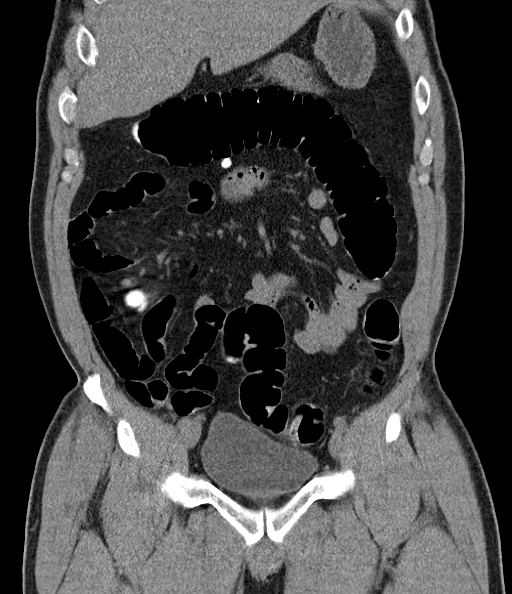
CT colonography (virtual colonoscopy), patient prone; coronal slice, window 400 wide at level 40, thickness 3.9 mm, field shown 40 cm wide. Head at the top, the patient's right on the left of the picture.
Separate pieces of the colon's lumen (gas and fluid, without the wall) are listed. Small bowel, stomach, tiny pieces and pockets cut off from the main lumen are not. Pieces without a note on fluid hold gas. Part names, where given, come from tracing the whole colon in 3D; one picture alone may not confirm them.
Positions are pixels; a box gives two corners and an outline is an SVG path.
The open lumen of the colon shows in 5 places.
1. Transverse colon, across the midline: outline M265 88L277 97L281 91L290 94L291 103L300 97L301 107L306 97L324 102L332 112L326 119L348 130L342 142L352 140V148L362 150L366 162L360 167L370 166L383 181L385 193L371 202L386 201L395 230L391 259L380 274L365 272L346 245L339 222L349 213L335 206L330 180L316 171L320 163L312 165L313 155L300 150L307 134L289 146L280 144L281 135L272 141L273 127L266 141L260 140L257 127L256 141L247 146L242 136L239 152L229 141L228 156L216 158L209 147L208 161L195 164L187 154L185 165L142 141L143 123L156 108L165 122L163 105L169 100H181L188 116L193 96L206 104L208 95L216 94L223 109V94L232 98L234 90L242 95L250 90L259 104Z; 3.5 cm wide; gas-filled; some tagged residue lies along the wall.
2. Sigmoid colon, near the midline: outline M253 305L272 309L279 317L283 335L282 343L272 348L280 349L283 355L282 366L272 370L280 374L281 383L270 385L271 389L279 391L278 400L263 406L266 414L258 422L246 411L241 397L242 385L247 378L265 371L263 368L251 370L246 362L250 350L260 345L256 341L251 342L252 335L244 331L241 333V346L232 349L227 341L226 328L231 314L241 309L247 315Z; 2.6 cm wide.
3. Sigmoid colon, near the midline: x1=267 y1=408 x2=285 y2=431; 1.1 cm wide.
4. Sigmoid colon, on the patient's left: outline M307 415L311 417L310 427L313 430L320 429L321 432L316 439L304 441L301 439L299 431L301 423Z; 1.1 cm wide.
5. Sigmoid colon, on the patient's left: x1=366 y1=301 x2=397 y2=337; 2.3 cm wide.